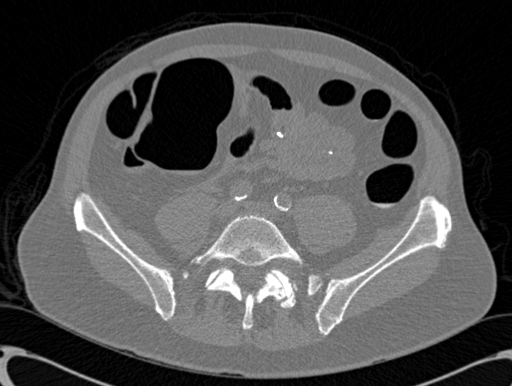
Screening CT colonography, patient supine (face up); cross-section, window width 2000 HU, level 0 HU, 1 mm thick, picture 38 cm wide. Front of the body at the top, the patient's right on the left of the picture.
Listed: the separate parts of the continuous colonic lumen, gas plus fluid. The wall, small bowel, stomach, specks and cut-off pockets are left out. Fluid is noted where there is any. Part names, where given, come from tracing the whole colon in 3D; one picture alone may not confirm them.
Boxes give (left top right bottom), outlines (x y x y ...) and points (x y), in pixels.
Level: about 3 cm below the top of the iliac crests. The open lumen of the colon shows in 6 places.
1. Loop of colon, on the patient's right: outline (150 73 155 74 155 76 151 82 147 100 131 134 126 137 114 134 107 123 107 112 110 104 120 93 128 91 131 106 135 109 137 98 133 85 139 77); 2.2 cm wide.
2. Loop of colon, on the patient's right: (135 59 233 174); 5.5 cm wide; a little fluid, up to 4 mm deep, fluid at (174 169 196 174).
3. Loop of colon, on the patient's left: (319 80 354 104); 1.8 cm wide.
4. Loop of colon, on the patient's left: (361 90 390 118); 2.1 cm wide.
5. Loop of colon, on the patient's left: (366 164 412 202); 2.5 cm wide; gas-filled; some tagged residue lies along the wall.
6. Loop of colon, on the patient's left: (382 111 416 156); 2.4 cm wide.